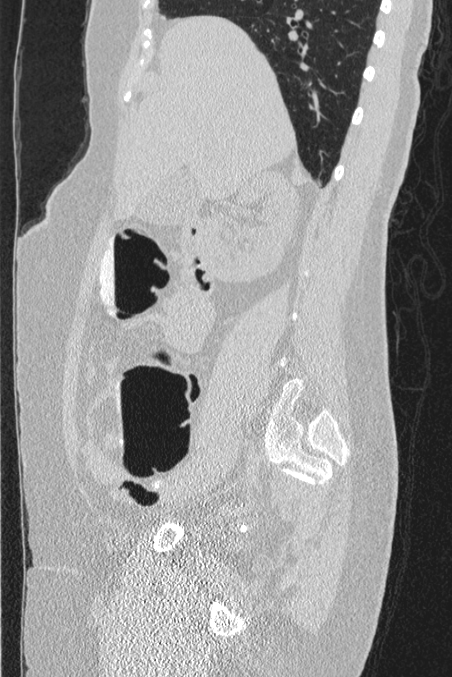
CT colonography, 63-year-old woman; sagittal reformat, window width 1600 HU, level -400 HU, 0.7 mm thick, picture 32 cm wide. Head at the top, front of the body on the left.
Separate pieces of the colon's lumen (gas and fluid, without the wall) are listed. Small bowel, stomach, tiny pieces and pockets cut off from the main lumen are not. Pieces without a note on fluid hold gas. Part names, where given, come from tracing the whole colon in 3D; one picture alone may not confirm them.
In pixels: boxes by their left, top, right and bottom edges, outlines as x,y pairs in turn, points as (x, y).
Patient prone (face down): fluid settles along the front wall.
The plane lies 5 cm right of the midline. Colon lumen: 2 pieces.
1. Transverse colon: (l=99, t=229, r=168, b=318); 3.8 cm wide; fluid fills about 25%, tagged (320 HU), up to 13 mm deep, fluid at (l=99, t=240, r=117, b=317).
2. Cecum near the ascending colon: (l=110, t=366, r=189, b=476); 4.8 cm wide; 10% of it is fluid, about 100 HU, fluid at (l=110, t=376, r=124, b=458).